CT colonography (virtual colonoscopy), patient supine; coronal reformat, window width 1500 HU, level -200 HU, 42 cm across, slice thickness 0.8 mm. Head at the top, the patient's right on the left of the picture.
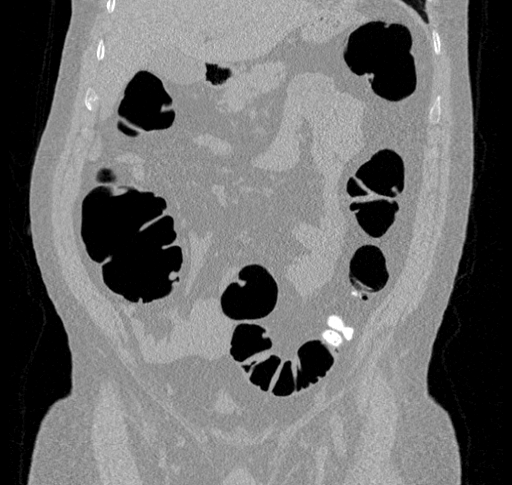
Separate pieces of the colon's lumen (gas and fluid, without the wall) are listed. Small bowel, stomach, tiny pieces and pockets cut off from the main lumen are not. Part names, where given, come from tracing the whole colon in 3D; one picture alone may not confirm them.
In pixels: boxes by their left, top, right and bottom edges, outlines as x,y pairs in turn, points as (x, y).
Colon lumen: 15 pieces.
Cecum, on the patient's right, at (l=81, t=186, r=181, b=302): 4.7 cm wide, gas-filled, no fluid. Ascending colon, on the patient's right, at (l=100, t=171, r=110, b=181): 0.4 cm wide, gas-filled, no fluid. Hepatic flexure running into the ascending colon, on the patient's right, at (l=118, t=123, r=135, b=135): 0.6 cm wide, gas-filled, no fluid. Hepatic flexure, on the patient's right, at (l=119, t=71, r=174, b=130): 3.1 cm wide, filled with gas. Sigmoid colon, near the midline, at (l=221, t=264, r=276, b=318): 3.0 cm wide, gas only. Sigmoid colon, near the midline, at (l=231, t=324, r=270, b=361): 2.4 cm wide, gas only. Sigmoid colon, near the midline, at outline (271,356,277,357,279,359,279,363,274,370,269,380,267,388,265,390,261,388,259,384,253,383,250,378,255,367,267,360): 1.5 cm wide, no fluid. Sigmoid colon, near the midline, at outline (288,361,290,362,289,367,294,385,293,389,288,394,275,394,273,389,279,379,284,364): 1.4 cm wide, no fluid. Sigmoid colon, on the patient's left, at (l=297, t=341, r=332, b=389): 2.4 cm wide, gas only. Sigmoid colon, on the patient's left, at outline (331,315,338,316,343,324,346,327,350,328,350,334,340,343,337,344,329,343,322,337,322,333,324,331,332,329,328,324,328,318): 1.4 cm wide, fluid-filled, almost no gas, tagged (640 HU). Descending colon running into the left colic (splenic) flexure, on the patient's left, at (l=344, t=21, r=415, b=100): 3.9 cm wide, no fluid. Descending colon, on the patient's left, at (l=347, t=179, r=365, b=196): 1.0 cm wide, gas only. Descending colon, on the patient's left, at outline (382,200,390,204,395,202,397,209,394,211,393,219,385,231,378,236,373,236,362,227,357,219,356,214,360,209,357,208,352,210,350,206,353,203,363,204): 2.6 cm wide, gas only. Junction of the sigmoid and descending colon, on the patient's left, at (l=350, t=246, r=387, b=290): 2.8 cm wide, filled with gas. Descending colon, on the patient's left, at (l=356, t=149, r=403, b=196): 2.9 cm wide, gas only.